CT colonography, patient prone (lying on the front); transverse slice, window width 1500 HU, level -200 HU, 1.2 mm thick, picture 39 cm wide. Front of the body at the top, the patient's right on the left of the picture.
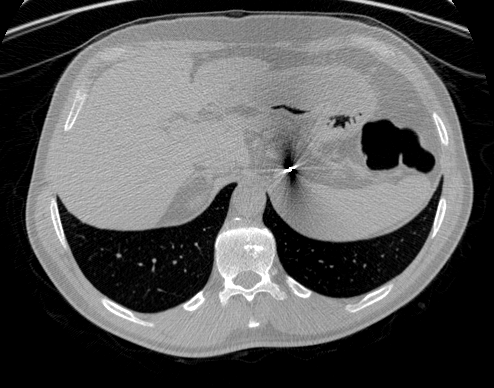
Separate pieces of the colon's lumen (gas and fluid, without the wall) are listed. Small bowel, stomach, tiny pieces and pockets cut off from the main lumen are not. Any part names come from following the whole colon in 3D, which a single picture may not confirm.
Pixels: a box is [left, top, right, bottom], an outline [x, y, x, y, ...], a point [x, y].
The slice lies about 17 cm above the top of the iliac crests. One piece of colon lumen.
1. Loop of colon, on the patient's left: [362, 120, 434, 172]; 3.1 cm wide; gas-filled, no fluid.